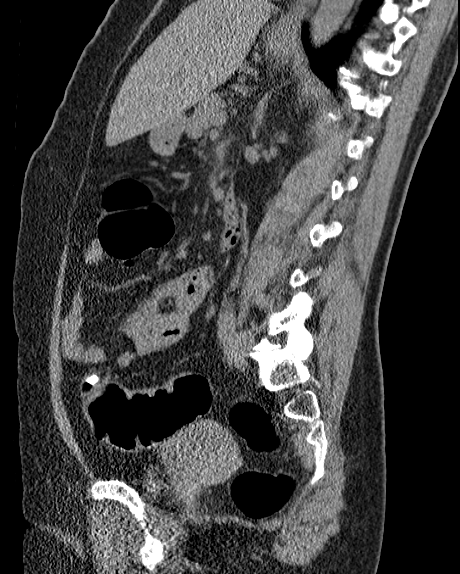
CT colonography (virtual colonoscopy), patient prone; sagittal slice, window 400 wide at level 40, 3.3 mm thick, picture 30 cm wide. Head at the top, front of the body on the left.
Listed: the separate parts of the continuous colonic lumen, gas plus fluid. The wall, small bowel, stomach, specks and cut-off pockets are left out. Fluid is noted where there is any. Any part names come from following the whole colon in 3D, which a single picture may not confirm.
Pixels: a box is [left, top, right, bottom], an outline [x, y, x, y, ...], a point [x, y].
The plane lies 2 cm left of the midline. 5 separate pieces of colon lumen.
1. Sigmoid colon: outline [194, 377, 201, 378, 210, 395, 205, 412, 196, 413, 160, 439, 151, 435, 145, 444, 137, 424, 133, 428, 133, 444, 128, 447, 114, 443, 110, 430, 98, 432, 90, 407, 103, 399, 112, 386, 116, 386, 126, 402, 136, 396, 153, 400, 158, 391, 164, 391, 171, 399, 178, 380]; 2.5 cm wide.
2. Transverse colon: [99, 210, 173, 257]; 2.8 cm wide.
3. Transverse colon: [105, 182, 148, 207]; 1.5 cm wide.
4. Sigmoid colon: [232, 406, 271, 450]; 1.9 cm wide.
5. Rectum near the sigmoid colon: [232, 473, 290, 516]; 2.7 cm wide.